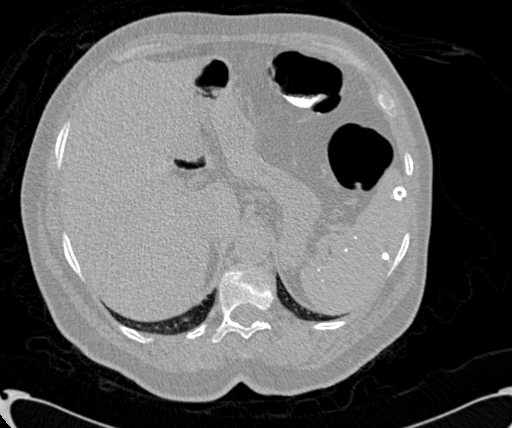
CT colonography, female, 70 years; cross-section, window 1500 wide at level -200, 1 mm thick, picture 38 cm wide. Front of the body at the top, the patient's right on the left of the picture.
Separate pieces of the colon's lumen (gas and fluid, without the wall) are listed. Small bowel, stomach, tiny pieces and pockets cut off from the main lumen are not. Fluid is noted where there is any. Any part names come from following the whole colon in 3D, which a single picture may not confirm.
In pixels: boxes by their left, top, right and bottom edges, outlines as x,y pairs in turn, points as (x, y).
Patient supine (face up): fluid settles along the posterior wall.
Height: about 14 cm above the top of the iliac crests. Colon lumen: 2 pieces.
1. Transverse colon, on the patient's left: (l=273, t=52, r=341, b=112); 3.2 cm wide; about 10% fluid, contrast-tagged, about 930 HU, up to 10 mm deep, fluid at (l=285, t=93, r=317, b=106).
2. Descending colon near the left colic (splenic) flexure, on the patient's left: (l=328, t=124, r=392, b=189); 4.1 cm wide.